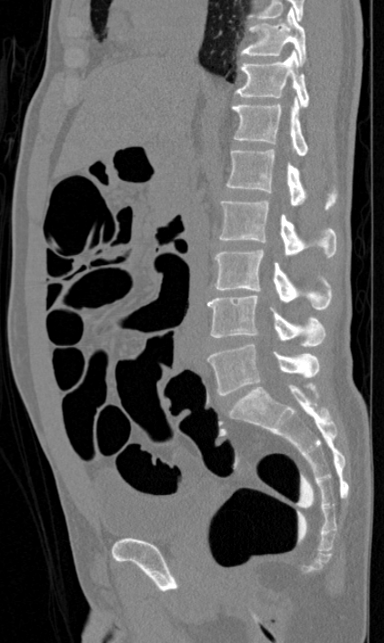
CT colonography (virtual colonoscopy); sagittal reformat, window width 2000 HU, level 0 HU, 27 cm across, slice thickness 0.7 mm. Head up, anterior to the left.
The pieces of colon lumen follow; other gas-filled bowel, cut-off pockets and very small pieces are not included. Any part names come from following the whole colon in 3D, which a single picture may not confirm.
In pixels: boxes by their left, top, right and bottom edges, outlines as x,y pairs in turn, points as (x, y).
The fluid lies against the posterior wall of the bowel, so the patient is supine (face up).
The plane lies 1 cm right of the midline. The open lumen of the colon shows in 4 places.
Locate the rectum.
(l=209, t=488, r=306, b=566), 4.5 cm wide, 5% of it is fluid, tagged bright, near 730 HU, up to 8 mm deep, fluid at (l=295, t=512, r=306, b=544).
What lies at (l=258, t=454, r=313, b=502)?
Upper rectum or lowest sigmoid colon, 2.3 cm wide, 20% of it is fluid, tagged bright, near 790 HU, up to 12 mm deep, fluid at (l=297, t=475, r=313, b=502).
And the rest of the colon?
Transverse colon, (l=44, t=176, r=114, b=255), 3.6 cm wide, no fluid.
Sigmoid colon, outline (185,370,200,378,205,391,203,409,212,409,216,415,217,431,213,445,218,447,227,442,232,448,231,472,228,475,220,476,208,468,198,445,180,428,180,423,192,411,184,408,173,414,170,410,172,401,165,394,165,389,172,378), 2.5 cm wide, gas, with bright residue at its wall.